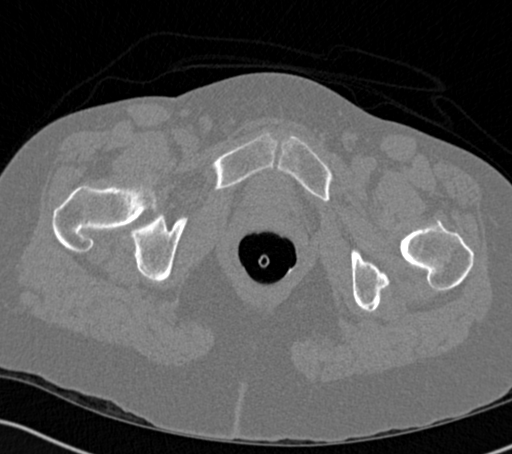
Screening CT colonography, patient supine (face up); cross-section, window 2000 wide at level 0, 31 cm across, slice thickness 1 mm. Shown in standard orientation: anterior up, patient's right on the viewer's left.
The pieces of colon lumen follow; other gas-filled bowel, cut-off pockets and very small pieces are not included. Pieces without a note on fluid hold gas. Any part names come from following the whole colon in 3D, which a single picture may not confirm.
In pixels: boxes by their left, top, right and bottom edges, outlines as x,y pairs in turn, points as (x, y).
Level: about 16 cm below the top of the iliac crests. Colon lumen: one piece.
Rectum, near the midline, at (l=239, t=233, r=295, b=282): 2.9 cm wide.